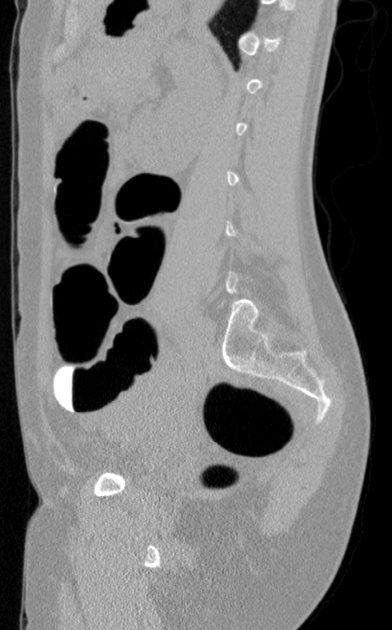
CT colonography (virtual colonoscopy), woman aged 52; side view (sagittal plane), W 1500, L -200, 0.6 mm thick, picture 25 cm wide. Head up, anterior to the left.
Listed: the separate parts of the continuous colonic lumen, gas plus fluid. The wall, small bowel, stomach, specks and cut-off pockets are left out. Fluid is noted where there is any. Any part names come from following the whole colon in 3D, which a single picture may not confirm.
Pixels: a box is [left, top, right, bottom], an outline [x, y, x, y, ...], a point [x, y].
The fluid lies against the anterior wall of the bowel, so the patient is prone (lying on the front).
The plane lies 4 cm left of the midline. 7 separate pieces of colon lumen.
Transverse colon at [53, 265, 117, 361]: 3.7 cm wide. Sigmoid colon at outline [136, 319, 146, 322, 155, 337, 156, 353, 148, 356, 148, 370, 135, 373, 125, 389, 96, 409, 66, 409, 54, 394, 53, 380, 58, 371, 70, 366, 88, 370, 104, 362, 116, 335, 123, 331, 127, 321]: 2.7 cm wide, 15% of it is fluid, tagged (800 HU), up to 15 mm deep, fluid at [53, 366, 75, 411]. Transverse colon at [55, 121, 107, 243]: 3.2 cm wide. Sigmoid colon at [108, 227, 163, 303]: 3.1 cm wide. Sigmoid colon at [116, 174, 179, 219]: 2.6 cm wide. Sigmoid colon near the rectum at [204, 385, 291, 456]: 4.0 cm wide. Rectum at [204, 467, 234, 486]: 1.2 cm wide.